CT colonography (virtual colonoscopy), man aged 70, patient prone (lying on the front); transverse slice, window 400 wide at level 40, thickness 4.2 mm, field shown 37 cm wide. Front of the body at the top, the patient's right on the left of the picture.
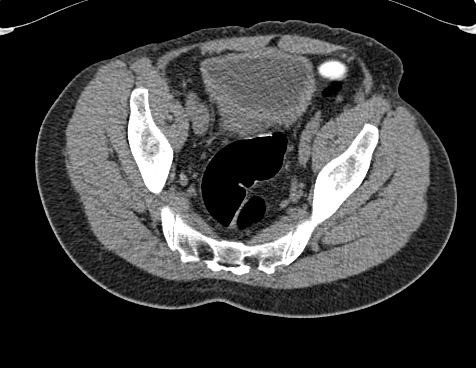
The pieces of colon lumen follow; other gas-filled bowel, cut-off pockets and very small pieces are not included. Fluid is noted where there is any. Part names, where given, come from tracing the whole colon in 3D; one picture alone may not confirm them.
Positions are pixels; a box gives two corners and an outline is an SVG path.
Level: about 9 cm below the top of the iliac crests. Colon lumen: 2 pieces.
Colonic loop, across the midline, at outline M274 135L284 140L279 167L271 176L256 177L249 185L238 180L236 185L244 195L230 220L224 222L212 213L204 197L203 180L209 164L232 144Z: 3.1 cm wide. Colonic loop, near the midline, at x1=240 y1=200 x2=261 y2=222: 1.2 cm wide.